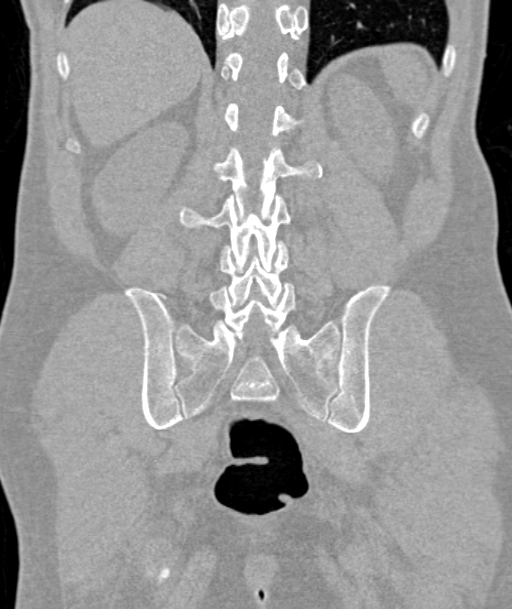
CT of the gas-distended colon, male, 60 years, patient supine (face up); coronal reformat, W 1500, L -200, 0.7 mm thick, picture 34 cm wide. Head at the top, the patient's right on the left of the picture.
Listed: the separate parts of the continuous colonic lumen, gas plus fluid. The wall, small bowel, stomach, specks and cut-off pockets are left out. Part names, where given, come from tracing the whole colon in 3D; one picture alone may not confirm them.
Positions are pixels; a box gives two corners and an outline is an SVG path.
Colon lumen: one piece.
1. Rectum, near the midline: x1=215 y1=419 x2=307 y2=514; 3.1 cm wide; filled with gas.